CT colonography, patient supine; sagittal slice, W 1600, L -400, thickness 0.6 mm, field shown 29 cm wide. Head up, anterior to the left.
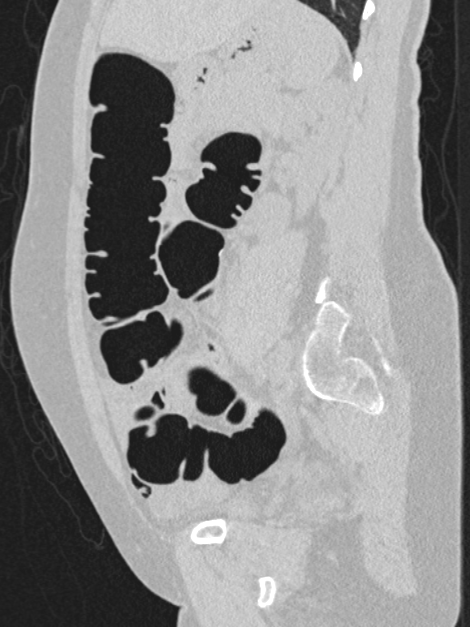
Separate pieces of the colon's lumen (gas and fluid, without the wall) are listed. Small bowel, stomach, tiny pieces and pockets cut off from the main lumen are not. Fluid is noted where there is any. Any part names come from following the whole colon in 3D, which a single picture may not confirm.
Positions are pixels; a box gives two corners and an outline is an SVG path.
The plane lies 4 cm left of the midline. Colon lumen: 7 pieces.
1. Colon: x1=85 y1=53 x2=174 y2=318; 4.0 cm wide.
2. Colon: outline M153 312L161 315L168 328L173 321L179 323L181 334L177 344L152 365L148 364L145 357H141L138 363L142 371L134 380H115L102 354V336L108 330L137 321L145 322L147 315Z; 2.5 cm wide.
3. Colon: x1=128 y1=411 x2=285 y2=483; 2.8 cm wide.
4. Colon: x1=159 y1=222 x2=223 y2=298; 3.5 cm wide.
5. Colon: outline M228 133L247 134L256 139L260 146L258 159L247 162L244 167L260 174L250 176L259 181L253 191L246 184L239 186L240 191L251 198L250 204L246 209L236 204L235 209L240 214L232 211L229 215L234 225L221 227L198 218L188 205L186 192L205 178L204 168L217 170L214 163L202 161V153L214 139Z; 2.7 cm wide.
6. Colon: x1=190 y1=369 x2=234 y2=414; 2.0 cm wide.
7. Colon: x1=228 y1=401 x2=244 y2=423; 0.8 cm wide.